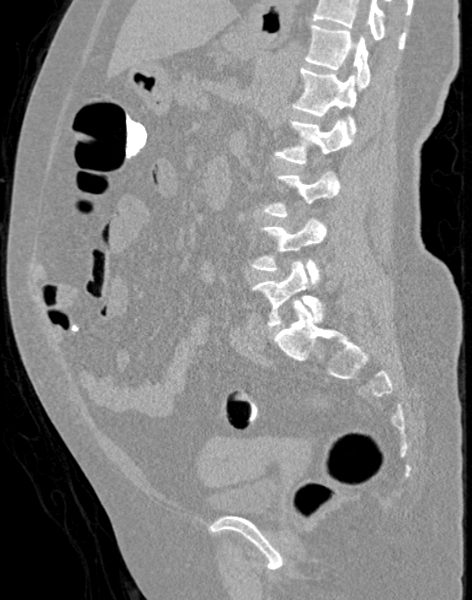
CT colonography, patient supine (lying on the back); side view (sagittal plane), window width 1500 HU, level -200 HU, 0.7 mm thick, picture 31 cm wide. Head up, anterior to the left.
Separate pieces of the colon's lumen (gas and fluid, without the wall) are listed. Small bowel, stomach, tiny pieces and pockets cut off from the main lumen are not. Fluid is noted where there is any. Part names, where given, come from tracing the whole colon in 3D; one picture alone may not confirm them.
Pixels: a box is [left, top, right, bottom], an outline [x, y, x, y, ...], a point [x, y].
The plane lies 2 cm left of the midline. 5 separate pieces of colon lumen.
1. Transverse colon: [73, 103, 125, 171]; 2.5 cm wide; gas, with bright residue at its wall.
2. Transverse colon: [77, 172, 106, 193]; 1.1 cm wide.
3. Sigmoid colon: [228, 400, 256, 427]; 1.4 cm wide; about 20% fluid, tagged bright, near 570 HU, up to 6 mm deep, fluid at [248, 401, 256, 417].
4. Rectum: [295, 485, 330, 514]; 1.6 cm wide.
5. Rectosigmoid region: [329, 434, 381, 482]; 3.0 cm wide.